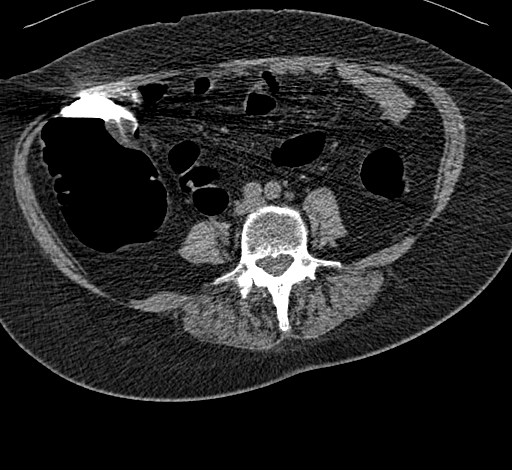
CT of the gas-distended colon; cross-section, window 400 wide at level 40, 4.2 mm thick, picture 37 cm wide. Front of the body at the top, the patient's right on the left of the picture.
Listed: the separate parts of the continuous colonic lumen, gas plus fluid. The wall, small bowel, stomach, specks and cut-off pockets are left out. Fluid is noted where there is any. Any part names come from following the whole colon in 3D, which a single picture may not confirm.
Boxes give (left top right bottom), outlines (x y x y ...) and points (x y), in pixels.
The fluid lies against the anterior wall of the bowel, so the patient is prone (lying on the front).
Level: about 1 cm above the top of the iliac crests. 2 separate pieces of colon lumen.
1. Loop of colon, on the patient's right: outline (85 95 104 97 105 119 100 120 98 127 121 148 147 158 155 171 147 181 159 183 165 194 159 224 138 239 111 250 87 244 73 230 63 210 69 209 70 203 59 198 69 196 72 190 56 189 65 175 52 172 45 157 44 128); 6.0 cm wide; fluid fills about 10%, contrast-tagged, about 1370 HU, up to 19 mm deep, fluid at (58 95 105 120).
2. Loop of colon, on the patient's left: (362 151 401 196); 2.4 cm wide.
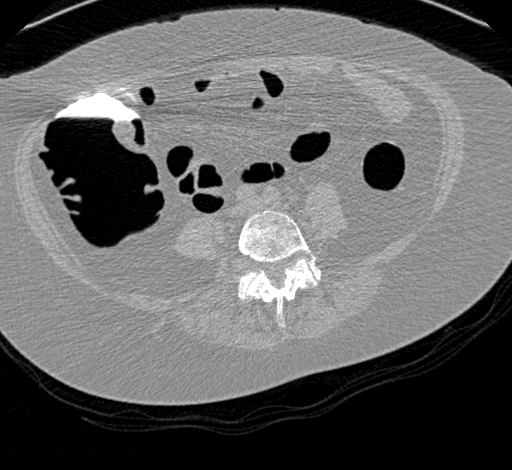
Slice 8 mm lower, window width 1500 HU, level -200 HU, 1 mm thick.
3 separate pieces of colon lumen.
1. Loop of colon, on the patient's right: outline (100 92 115 99 115 120 110 131 116 141 134 154 145 155 155 167 157 183 145 183 143 194 157 190 163 200 152 223 130 231 112 245 102 246 82 234 71 217 80 212 68 208 64 201 82 201 78 193 61 193 76 179 67 176 55 185 55 171 40 157 40 153 50 150 45 145 45 136 57 114 80 97); 4.8 cm wide; 10% of it is fluid, tagged bright, near 1180 HU, up to 22 mm deep, fluid at (56 92 115 121).
2. Loop of colon, on the patient's right: (130 110 143 143); 0.6 cm wide; fluid fills about 30%, contrast-tagged, about 740 HU, up to 8 mm deep, fluid at (130 110 138 120).
3. Loop of colon, on the patient's left: (364 143 403 189); 2.9 cm wide.
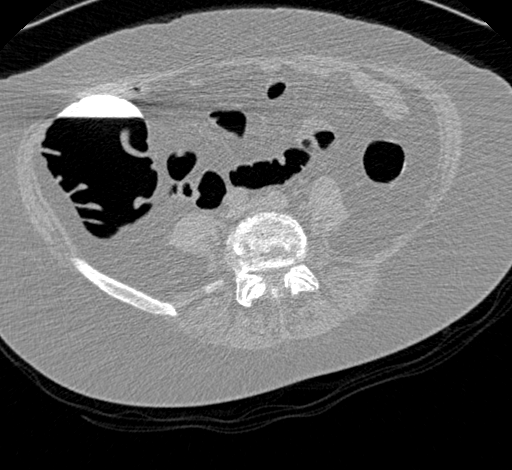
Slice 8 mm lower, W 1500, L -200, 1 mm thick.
2 separate pieces of colon lumen.
1. Loop of colon, on the patient's right: outline (90 95 114 96 137 108 141 116 135 119 144 123 146 149 139 150 130 143 131 129 127 126 118 132 118 140 129 155 150 159 149 167 156 173 151 194 138 195 132 201 134 210 143 204 149 204 149 208 106 237 93 234 84 223 102 225 103 221 83 217 77 209 102 211 103 207 93 201 72 200 74 193 88 185 79 182 66 191 60 184 62 175 54 176 42 154 61 155 59 150 43 146 46 133 69 105); 4.6 cm wide; fluid fills about 15%, tagged (1170 HU), up to 19 mm deep, fluid at (59 95 141 120).
2. Loop of colon, on the patient's left: (364 142 403 181); 2.8 cm wide.